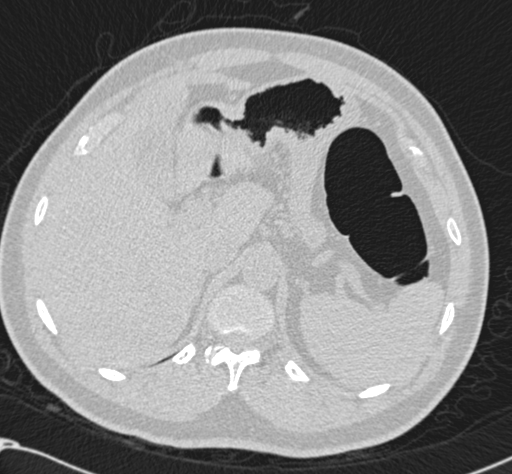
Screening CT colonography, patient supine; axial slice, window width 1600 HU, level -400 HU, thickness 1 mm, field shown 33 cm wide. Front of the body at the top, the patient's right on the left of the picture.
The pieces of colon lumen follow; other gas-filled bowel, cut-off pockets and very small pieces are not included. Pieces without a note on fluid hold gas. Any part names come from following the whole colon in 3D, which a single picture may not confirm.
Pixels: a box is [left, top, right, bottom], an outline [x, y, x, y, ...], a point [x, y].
The slice lies about 16 cm above the top of the iliac crests. Colon lumen: one piece.
1. Left colic (splenic) flexure, on the patient's left: outline [353, 128, 368, 130, 380, 140, 401, 185, 400, 190, 393, 190, 389, 196, 407, 196, 416, 210, 426, 246, 418, 264, 426, 261, 427, 269, 426, 275, 415, 281, 399, 283, 402, 272, 386, 277, 375, 270, 354, 248, 350, 235, 342, 233, 330, 216, 325, 188, 327, 156, 334, 140]; 4.6 cm wide.
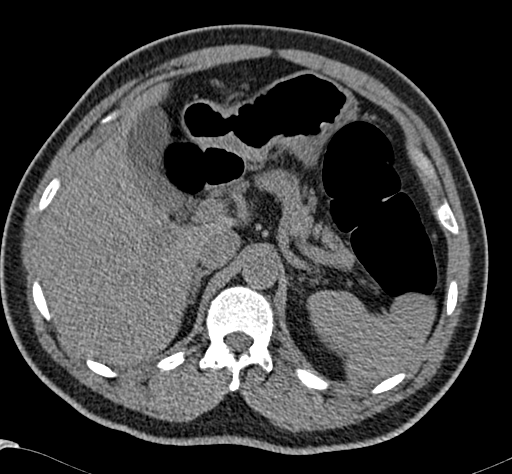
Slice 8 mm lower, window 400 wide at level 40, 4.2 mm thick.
Colon lumen: 2 pieces.
1. Right colic (hepatic) flexure, on the patient's right: [170, 146, 204, 188]; 2.2 cm wide.
2. Left colic (splenic) flexure, on the patient's left: outline [355, 123, 372, 126, 388, 144, 389, 154, 382, 163, 393, 171, 398, 187, 377, 201, 384, 204, 403, 194, 411, 203, 434, 267, 434, 282, 428, 290, 409, 288, 393, 293, 386, 289, 354, 249, 352, 235, 362, 223, 344, 230, 334, 217, 333, 203, 346, 198, 328, 193, 324, 182, 325, 159, 334, 137]; 4.5 cm wide.
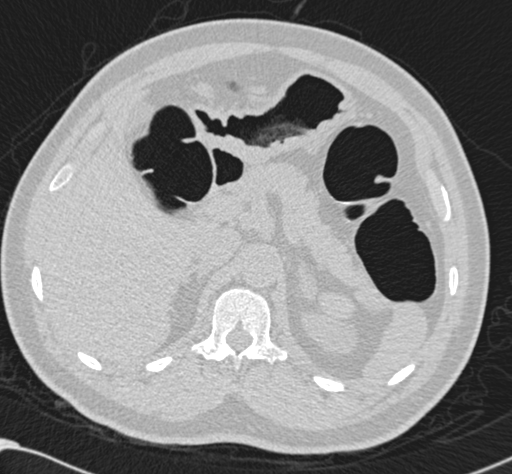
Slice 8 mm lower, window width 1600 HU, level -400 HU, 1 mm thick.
4 separate pieces of colon lumen.
1. Right colic (hepatic) flexure, on the patient's right: outline [169, 106, 183, 111, 193, 127, 194, 135, 182, 137, 180, 141, 200, 143, 211, 166, 207, 191, 197, 200, 175, 194, 184, 204, 176, 208, 161, 203, 156, 189, 144, 176, 154, 169, 138, 169, 133, 152, 134, 145, 149, 135, 157, 112]; 3.4 cm wide.
2. Left colic (splenic) flexure running into the transverse colon, on the patient's left: [324, 126, 396, 200]; 3.6 cm wide.
3. Left colic (splenic) flexure, on the patient's left: [347, 205, 362, 218]; 0.8 cm wide.
4. Descending colon running into the left colic (splenic) flexure, on the patient's left: [355, 200, 434, 300]; 4.3 cm wide.